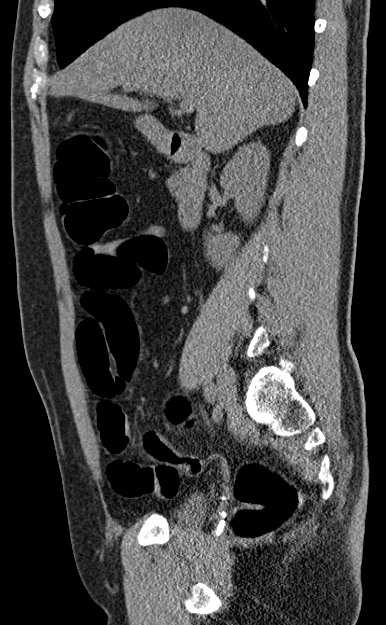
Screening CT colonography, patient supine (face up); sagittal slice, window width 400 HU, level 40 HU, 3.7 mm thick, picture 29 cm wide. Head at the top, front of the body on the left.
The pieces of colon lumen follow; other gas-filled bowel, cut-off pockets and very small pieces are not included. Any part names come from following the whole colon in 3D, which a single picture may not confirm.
Positions are pixels; a box gives two corners and an outline is an SVG path.
The plane lies 5 cm right of the midline. Colon lumen: 4 pieces.
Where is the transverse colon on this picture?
Outline M116 196L123 200L127 208L120 221L106 227L90 243H83L69 233L66 219L73 209V204L108 200Z, 2.7 cm wide, gas-filled, no fluid.
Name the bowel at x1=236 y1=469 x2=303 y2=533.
Rectum near the sigmoid colon, 2.3 cm wide, fluid fills about 5%, up to 7 mm deep, fluid at x1=294 y1=491 x2=303 y2=507.
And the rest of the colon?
Right colic (hepatic) flexure, x1=55 y1=138 x2=114 y2=201, 2.5 cm wide, gas-filled, no fluid.
Sigmoid colon, x1=170 y1=401 x2=187 y2=419, 1.2 cm wide, filled with gas.